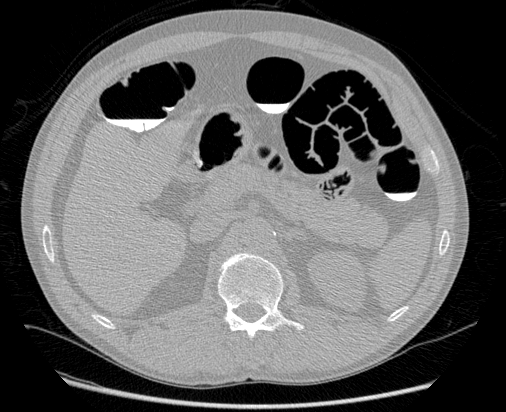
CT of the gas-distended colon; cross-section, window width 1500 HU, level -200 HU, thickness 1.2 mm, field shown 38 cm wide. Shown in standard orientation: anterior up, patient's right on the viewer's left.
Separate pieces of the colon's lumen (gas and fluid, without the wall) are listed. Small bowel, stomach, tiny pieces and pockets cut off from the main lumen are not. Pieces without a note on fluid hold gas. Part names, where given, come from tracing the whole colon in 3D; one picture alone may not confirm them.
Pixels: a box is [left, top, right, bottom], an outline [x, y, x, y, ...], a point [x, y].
The fluid lies against the posterior wall of the bowel, so the patient is supine (face up).
Level: about 11 cm above the top of the iliac crests. Colon lumen: 3 pieces.
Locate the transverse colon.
On the patient's right, outline [163, 62, 178, 75, 175, 64, 179, 63, 189, 66, 194, 74, 190, 88, 184, 84, 183, 95, 173, 105, 160, 107, 165, 112, 163, 120, 141, 131, 107, 121, 100, 102, 103, 92, 117, 83, 125, 88, 132, 73], 3.4 cm wide, about 15% fluid, tagged (1170 HU), up to 11 mm deep, fluid at [105, 117, 163, 131]; near the midline, [247, 57, 303, 112], 3.7 cm wide, fluid fills about 10%, tagged bright, near 1320 HU, up to 8 mm deep, fluid at [256, 102, 287, 112].
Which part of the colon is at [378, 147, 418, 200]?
Descending colon near the splenic flexure, 2.6 cm wide, 15% of it is fluid, tagged bright, near 1150 HU, up to 8 mm deep, fluid at [386, 190, 415, 200].